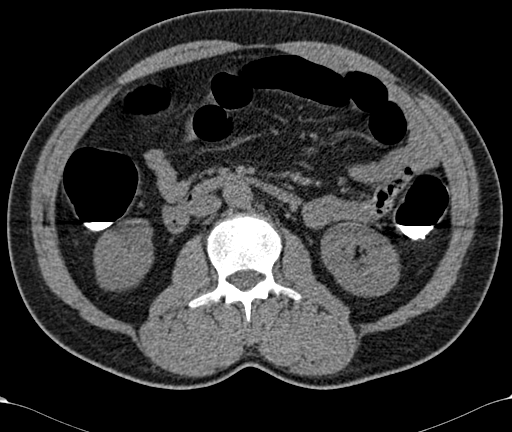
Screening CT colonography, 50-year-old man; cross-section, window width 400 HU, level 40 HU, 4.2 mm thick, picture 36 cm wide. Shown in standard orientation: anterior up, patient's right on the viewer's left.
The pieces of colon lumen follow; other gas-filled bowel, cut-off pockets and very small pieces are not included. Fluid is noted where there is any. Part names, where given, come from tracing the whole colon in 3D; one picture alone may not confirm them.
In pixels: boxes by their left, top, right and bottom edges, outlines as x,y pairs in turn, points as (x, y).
Patient supine (lying on the back): fluid settles along the posterior wall.
The slice lies about 7 cm above the iliac crests. The open lumen of the colon shows in 3 places.
| Part | Side | Place | Width | Content |
| --- | --- | --- | --- | --- |
| ascending colon | on the patient's right | (l=65, t=149, r=136, b=229) | 4.5 cm | fluid fills about 5%, tagged bright, near 1080 HU, up to 7 mm deep, fluid at (l=84, t=220, r=111, b=229) |
| transverse colon | on the patient's right | outline (148,88,163,96,165,98,165,101,160,100,158,103,159,105,153,110,145,110,136,104,134,105,135,107,132,107,129,103,130,99,132,97,135,97,139,91,144,91) | 1.4 cm | gas |
| descending colon | on the patient's left | (l=397, t=178, r=446, b=238) | 2.6 cm | about 15% fluid, tagged (1240 HU), up to 10 mm deep, fluid at (l=400, t=224, r=432, b=238) |